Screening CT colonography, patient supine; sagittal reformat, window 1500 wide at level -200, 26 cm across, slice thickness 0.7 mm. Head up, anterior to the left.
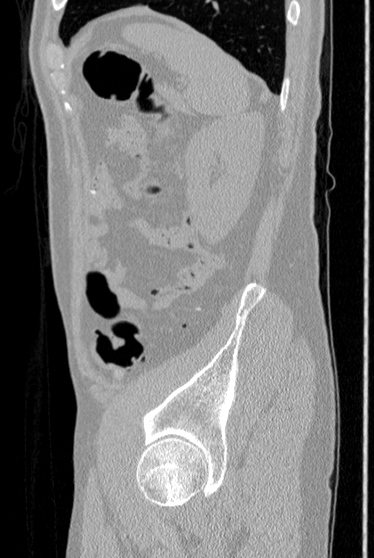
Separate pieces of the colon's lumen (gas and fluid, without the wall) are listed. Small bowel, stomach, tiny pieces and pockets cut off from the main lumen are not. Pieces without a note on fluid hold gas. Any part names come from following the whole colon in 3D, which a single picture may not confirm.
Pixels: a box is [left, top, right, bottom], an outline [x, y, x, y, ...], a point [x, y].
The plane lies 9 cm left of the midline. 3 separate pieces of colon lumen.
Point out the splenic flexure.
[83, 51, 140, 99], 2.9 cm wide; outline [145, 75, 144, 81, 147, 82, 150, 79, 151, 83, 152, 91, 146, 98, 150, 101, 151, 109, 144, 109, 143, 107, 141, 108, 138, 100, 140, 95, 139, 87], 0.8 cm wide.
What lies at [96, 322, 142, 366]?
Sigmoid colon near the descending colon, 1.2 cm wide.